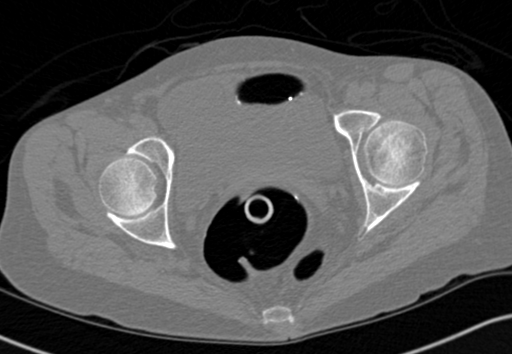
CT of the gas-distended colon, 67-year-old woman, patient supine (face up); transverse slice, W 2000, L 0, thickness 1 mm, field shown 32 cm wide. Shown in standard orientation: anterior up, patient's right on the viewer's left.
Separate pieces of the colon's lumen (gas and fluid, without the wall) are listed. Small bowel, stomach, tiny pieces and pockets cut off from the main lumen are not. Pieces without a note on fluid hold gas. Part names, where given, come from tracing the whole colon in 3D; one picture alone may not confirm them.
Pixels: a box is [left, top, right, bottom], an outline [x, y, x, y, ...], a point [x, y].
The slice lies about 14 cm below the top of the iliac crests. Colon lumen: 3 pieces.
1. Rectum, near the midline: outline [272, 189, 289, 194, 303, 209, 306, 220, 300, 240, 278, 264, 256, 268, 241, 255, 236, 261, 245, 276, 239, 280, 221, 276, 204, 255, 212, 221, 229, 201, 237, 198, 237, 205, 244, 203, 245, 217, 253, 224, 263, 225, 274, 213, 268, 197]; 2.9 cm wide; gas, with bright residue at its wall.
2. Sigmoid colon, near the midline: [239, 74, 301, 102]; 1.7 cm wide.
3. Rectosigmoid region, near the midline: outline [314, 252, 320, 252, 322, 254, 320, 263, 310, 275, 303, 278, 298, 278, 295, 275, 295, 269, 301, 260]; 1.0 cm wide.